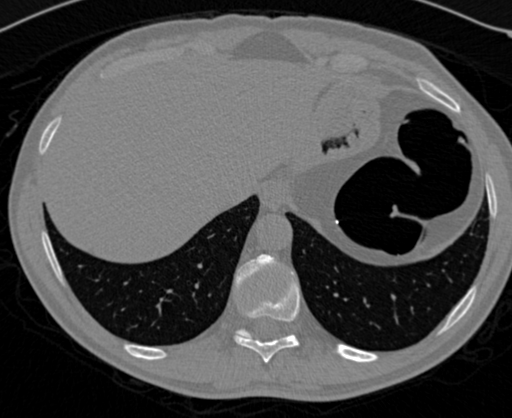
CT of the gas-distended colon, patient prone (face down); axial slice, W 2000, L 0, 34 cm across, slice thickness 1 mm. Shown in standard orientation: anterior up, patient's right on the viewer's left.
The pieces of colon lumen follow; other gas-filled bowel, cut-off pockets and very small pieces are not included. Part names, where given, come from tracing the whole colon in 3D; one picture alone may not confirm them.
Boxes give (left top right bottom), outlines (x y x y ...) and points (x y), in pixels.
Height: about 20 cm above the top of the iliac crests. One piece of colon lumen.
| Part | Side | Place | Width | Content |
| --- | --- | --- | --- | --- |
| descending colon running into the splenic flexure | on the patient's left | outline (422 110 443 114 465 137 458 135 456 139 470 155 464 199 455 208 429 218 402 212 393 203 390 218 408 219 421 226 413 247 406 252 394 254 358 243 347 235 336 217 338 193 360 168 381 157 399 160 420 176 419 165 403 153 398 133 401 125 410 121 406 118 408 114) | 3.6 cm | no fluid |